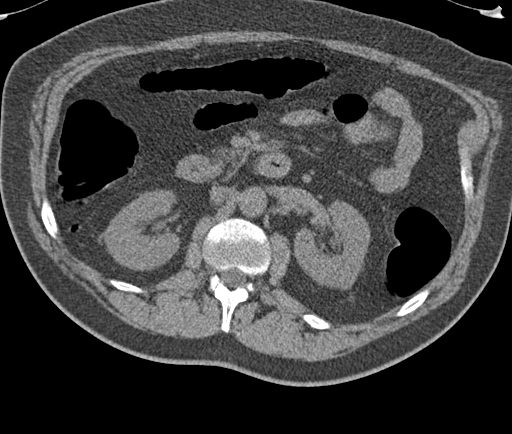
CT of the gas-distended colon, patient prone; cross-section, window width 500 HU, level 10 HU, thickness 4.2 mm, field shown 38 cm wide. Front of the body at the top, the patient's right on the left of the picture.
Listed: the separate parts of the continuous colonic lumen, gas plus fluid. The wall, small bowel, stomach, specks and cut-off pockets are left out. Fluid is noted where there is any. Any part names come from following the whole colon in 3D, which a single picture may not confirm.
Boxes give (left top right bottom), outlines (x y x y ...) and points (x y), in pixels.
Height: about 11 cm above the iliac crests. Colon lumen: 3 pieces.
| Part | Side | Place | Width |
| --- | --- | --- | --- |
| ascending colon near the cecum | on the patient's right | (60 102 136 197) | 4.5 cm |
| transverse colon | across the midline | outline (284 59 321 65 321 75 274 95 235 87 153 89 142 81 164 72 173 74 183 70 209 70 238 62) | 2.5 cm |
| descending colon | on the patient's left | (388 209 449 294) | 3.4 cm |